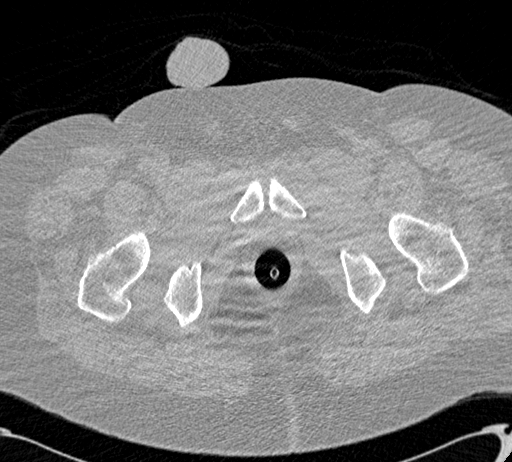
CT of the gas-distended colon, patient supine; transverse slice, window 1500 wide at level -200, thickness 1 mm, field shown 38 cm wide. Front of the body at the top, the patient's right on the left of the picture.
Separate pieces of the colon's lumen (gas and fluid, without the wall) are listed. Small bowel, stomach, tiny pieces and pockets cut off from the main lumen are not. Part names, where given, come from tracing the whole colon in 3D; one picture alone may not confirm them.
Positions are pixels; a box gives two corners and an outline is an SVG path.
Height: about 18 cm below the iliac crests. One piece of colon lumen.
1. Rectum, near the midline: outline M268 250L275 251L283 255L289 265V272L286 280L282 284H279L275 287L264 286L259 281L260 280L255 273L257 260Z; 2.4 cm wide; gas, with bright residue at its wall.